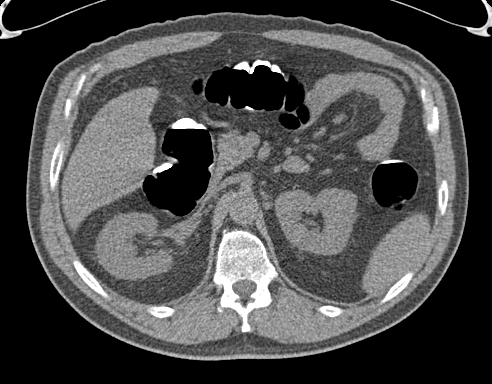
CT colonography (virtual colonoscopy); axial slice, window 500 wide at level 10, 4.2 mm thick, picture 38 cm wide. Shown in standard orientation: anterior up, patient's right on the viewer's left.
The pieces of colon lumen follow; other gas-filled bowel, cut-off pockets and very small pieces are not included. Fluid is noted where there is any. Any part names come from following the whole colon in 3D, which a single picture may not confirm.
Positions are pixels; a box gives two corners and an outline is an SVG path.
The fluid lies against the front wall of the bowel, so the patient is prone.
The slice lies about 13 cm above the iliac crests. The open lumen of the colon shows in 4 places.
1. Hepatic flexure, on the patient's right: x1=144 y1=164 x2=209 y2=214; 3.3 cm wide; about 5% fluid, tagged (1480 HU), fluid at x1=150 y1=164 x2=171 y2=176.
2. Hepatic flexure, on the patient's right: x1=163 y1=118 x2=211 y2=165; 2.9 cm wide; 15% of it is fluid, tagged (1670 HU), up to 10 mm deep, fluid at x1=172 y1=118 x2=204 y2=130.
3. Transverse colon, near the midline: x1=206 y1=61 x2=302 y2=109; 3.6 cm wide; 10% of it is fluid, contrast-tagged, about 940 HU, up to 11 mm deep, fluid at x1=233 y1=61 x2=280 y2=74.
4. Descending colon, on the patient's left: x1=373 y1=163 x2=416 y2=202; 2.3 cm wide; gas-filled; some tagged residue lies along the wall.
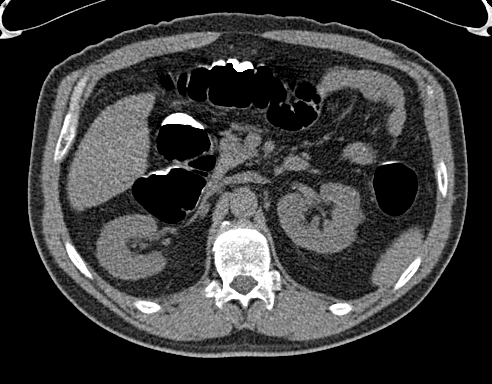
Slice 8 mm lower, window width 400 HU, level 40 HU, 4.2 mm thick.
The open lumen of the colon shows in 5 places.
1. Hepatic flexure running into the ascending colon, on the patient's right: outline M176 169L203 179L204 184L198 190L194 205L191 207L180 205L177 210L182 216L174 221H168L138 201L134 195V185L140 179L147 181L158 171L177 178L172 172Z; 3.1 cm wide; under 5% fluid, contrast-tagged, about 1020 HU, up to 4 mm deep, fluid at x1=154 y1=171 x2=166 y2=175.
2. Transverse colon near the hepatic flexure, on the patient's right: x1=158 y1=113 x2=208 y2=158; 3.1 cm wide; 20% of it is fluid, tagged (1390 HU), up to 13 mm deep, fluid at x1=163 y1=113 x2=202 y2=129.
3. Transverse colon, near the midline: x1=189 y1=59 x2=282 y2=106; 3.4 cm wide; about 10% fluid, tagged bright, near 1660 HU, fluid at x1=216 y1=59 x2=252 y2=72.
4. Hepatic flexure, on the patient's right: x1=191 y1=156 x2=214 y2=169; 0.9 cm wide.
5. Descending colon, on the patient's left: x1=374 y1=164 x2=416 y2=213; 3.1 cm wide.
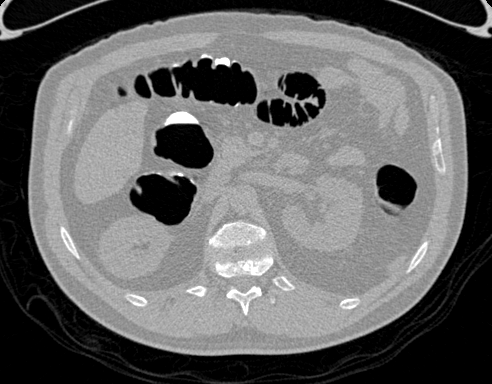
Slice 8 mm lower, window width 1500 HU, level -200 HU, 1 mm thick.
6 separate pieces of colon lumen.
1. Ascending colon near the hepatic flexure, on the patient's right: x1=130 y1=173 x2=195 y2=224; 3.0 cm wide.
2. Transverse colon, on the patient's right: x1=135 y1=75 x2=150 y2=97; 0.9 cm wide.
3. Transverse colon, on the patient's right: x1=149 y1=69 x2=174 y2=96; 1.5 cm wide.
4. Transverse colon near the hepatic flexure, on the patient's right: x1=154 y1=111 x2=212 y2=167; 3.5 cm wide; fluid fills about 15%, tagged bright, near 1230 HU, up to 13 mm deep, fluid at x1=164 y1=111 x2=197 y2=127.
5. Transverse colon, near the midline: x1=173 y1=55 x2=255 y2=105; 2.9 cm wide; about 5% fluid, contrast-tagged, about 1800 HU, up to 8 mm deep, fluid at x1=215 y1=58 x2=231 y2=67.
6. Descending colon, on the patient's left: x1=377 y1=165 x2=415 y2=205; 2.6 cm wide.